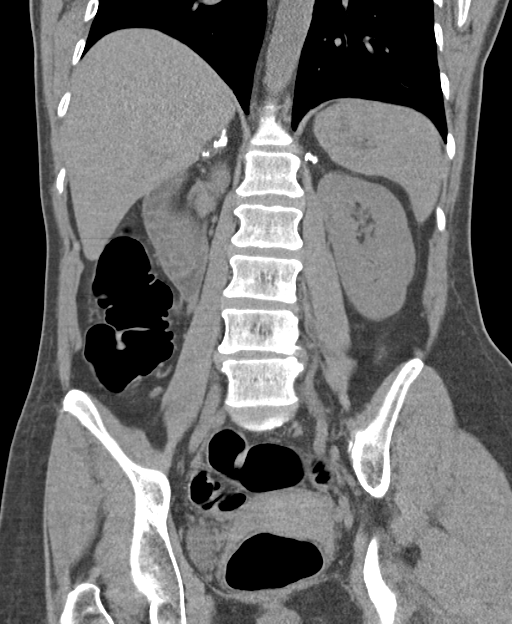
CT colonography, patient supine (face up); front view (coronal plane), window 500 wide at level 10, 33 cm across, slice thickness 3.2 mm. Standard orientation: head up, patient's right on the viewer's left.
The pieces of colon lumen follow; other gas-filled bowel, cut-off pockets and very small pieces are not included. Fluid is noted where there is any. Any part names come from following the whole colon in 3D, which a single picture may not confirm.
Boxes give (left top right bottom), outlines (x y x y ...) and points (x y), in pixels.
4 separate pieces of colon lumen.
1. Loop of colon, on the patient's right: outline (119 238 135 240 142 248 148 267 145 274 152 277 146 284 151 286 157 280 169 290 170 305 159 318 166 323 162 332 170 333 171 350 147 373 138 373 121 388 113 389 101 379 95 362 87 358 89 331 97 325 107 326 112 331 112 350 118 352 130 346 124 334 158 329 141 324 118 328 107 319 107 311 115 304 100 304 114 298 94 287 101 255 112 240); 3.1 cm wide.
2. Loop of colon, near the midline: (210 431 242 471); 1.8 cm wide.
3. Loop of colon, near the midline: (227 534 320 588); 3.3 cm wide.
4. Loop of colon, near the midline: (241 445 300 490); 2.7 cm wide.